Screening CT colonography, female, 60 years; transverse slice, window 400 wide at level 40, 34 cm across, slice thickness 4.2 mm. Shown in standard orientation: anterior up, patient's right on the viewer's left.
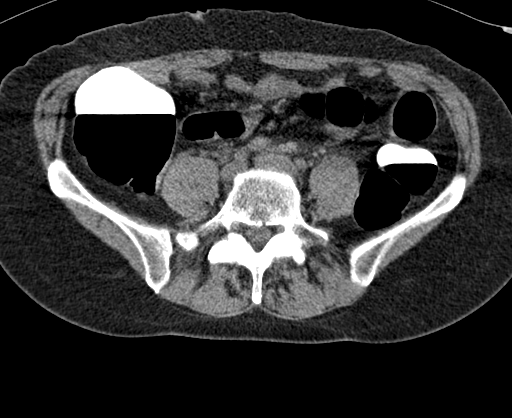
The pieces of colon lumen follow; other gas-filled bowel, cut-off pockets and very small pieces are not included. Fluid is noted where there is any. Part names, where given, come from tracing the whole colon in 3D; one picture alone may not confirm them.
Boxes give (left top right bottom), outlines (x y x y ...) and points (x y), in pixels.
Patient prone (face down): fluid settles along the anterior wall.
Level: about 2 cm below the iliac crests. 5 separate pieces of colon lumen.
Colonic loop, on the patient's right, at (75 67 173 192): 6.2 cm wide, fluid fills about 40%, tagged bright, near 740 HU, up to 33 mm deep, fluid at (77 67 173 116). Colonic loop, on the patient's left, at (327 89 362 122): 2.0 cm wide. Colonic loop, on the patient's left, at (356 172 406 227): 2.7 cm wide. Colonic loop, on the patient's left, at (381 145 435 190): 2.5 cm wide, fluid fills about 55%, tagged bright, near 720 HU, up to 15 mm deep, fluid at (381 145 435 167). Colonic loop, on the patient's left, at (395 93 433 137): 2.5 cm wide.